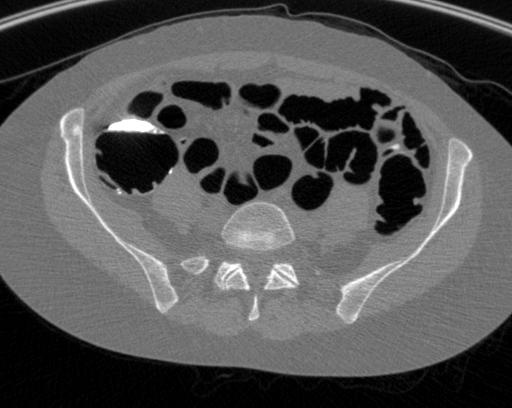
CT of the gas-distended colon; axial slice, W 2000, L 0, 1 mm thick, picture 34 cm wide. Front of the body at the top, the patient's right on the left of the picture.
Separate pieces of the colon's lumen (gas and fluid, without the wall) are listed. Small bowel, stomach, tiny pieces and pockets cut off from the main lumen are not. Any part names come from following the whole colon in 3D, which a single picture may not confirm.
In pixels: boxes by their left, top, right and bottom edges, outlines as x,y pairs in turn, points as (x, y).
Patient prone (lying on the front): fluid settles along the anterior wall.
The slice lies about 3 cm below the top of the iliac crests. 2 separate pieces of colon lumen.
1. Cecum, on the patient's right: (l=96, t=122, r=177, b=192); 4.0 cm wide; about 10% fluid, contrast-tagged, about 2140 HU, fluid at (l=106, t=122, r=163, b=135).
2. Junction of the sigmoid and descending colon, on the patient's left: (l=376, t=155, r=424, b=233); 2.6 cm wide; no fluid.